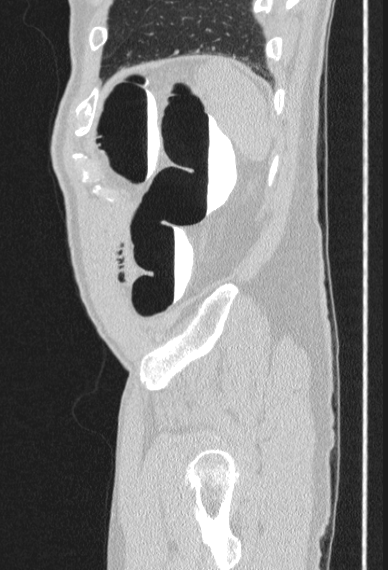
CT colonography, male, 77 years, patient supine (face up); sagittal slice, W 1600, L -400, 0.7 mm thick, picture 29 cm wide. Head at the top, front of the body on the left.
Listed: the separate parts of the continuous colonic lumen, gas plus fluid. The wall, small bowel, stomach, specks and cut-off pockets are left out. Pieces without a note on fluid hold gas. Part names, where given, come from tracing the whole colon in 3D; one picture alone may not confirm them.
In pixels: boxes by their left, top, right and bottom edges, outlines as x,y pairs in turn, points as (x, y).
The plane lies 11 cm left of the midline. The open lumen of the colon shows in 2 places.
Transverse colon at (l=97, t=75, r=159, b=182): 4.2 cm wide, about 20% fluid, contrast-tagged, about 1070 HU, up to 12 mm deep, fluid at (l=144, t=89, r=159, b=177). Descending colon near the sigmoid colon at outline (176,84,185,86,198,98,203,112,212,117,230,141,235,182,224,202,199,221,159,221,184,232,192,248,191,273,175,302,151,315,142,315,132,300,133,284,142,276,153,277,154,272,135,259,132,221,159,172,170,167,188,173,195,171,171,160,164,147,163,117,169,98,177,95,173,92): 4.2 cm wide, 25% of it is fluid, contrast-tagged, about 1120 HU, up to 23 mm deep, fluid at (l=205, t=115, r=235, b=213) and (l=172, t=227, r=192, b=302).